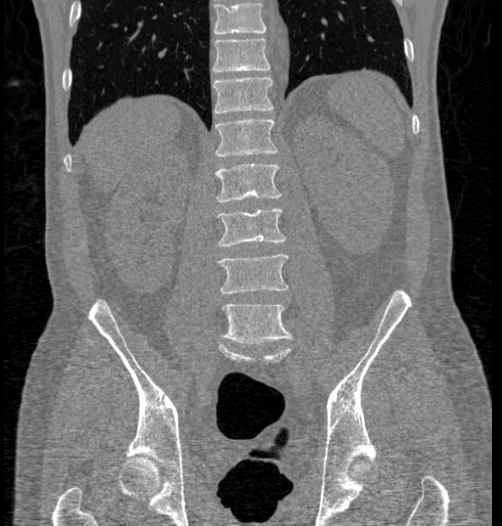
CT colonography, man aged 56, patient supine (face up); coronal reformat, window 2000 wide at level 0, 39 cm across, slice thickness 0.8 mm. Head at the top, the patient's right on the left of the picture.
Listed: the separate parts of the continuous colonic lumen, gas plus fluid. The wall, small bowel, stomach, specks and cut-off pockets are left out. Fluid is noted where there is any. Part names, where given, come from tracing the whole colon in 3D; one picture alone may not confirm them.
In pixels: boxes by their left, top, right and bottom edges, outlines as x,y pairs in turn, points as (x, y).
Colon lumen: 4 pieces.
Rectosigmoid region, near the midline, at (l=217, t=372, r=284, b=438): 4.4 cm wide. Rectum, near the midline, at (l=217, t=459, r=292, b=521): 4.3 cm wide. Rectum, near the midline, at (l=250, t=450, r=274, b=456): 0.4 cm wide. Rectum at (l=276, t=431, r=286, b=445): 0.6 cm wide.